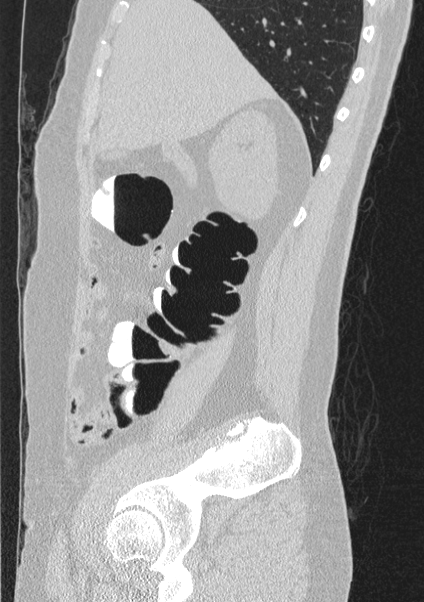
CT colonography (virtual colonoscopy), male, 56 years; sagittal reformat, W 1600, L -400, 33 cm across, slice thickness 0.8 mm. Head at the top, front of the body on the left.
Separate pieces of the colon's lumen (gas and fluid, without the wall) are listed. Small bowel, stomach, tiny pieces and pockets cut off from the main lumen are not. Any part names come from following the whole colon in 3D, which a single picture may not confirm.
Positions are pixels; a box gives two corners and an outline is an SVG path.
The fluid lies against the front wall of the bowel, so the patient is prone (lying on the front).
The plane lies 6 cm right of the midline. The open lumen of the colon shows in 4 places.
| Part | Place | Width | Content |
| --- | --- | --- | --- |
| transverse colon near the right colic (hepatic) flexure | x1=91 y1=174 x2=171 y2=245 | 4.7 cm | 25% of it is fluid, contrast-tagged, about 700 HU, up to 20 mm deep, fluid at x1=91 y1=176 x2=116 y2=231 |
| cecum | x1=108 y1=324 x2=165 y2=359 | 2.6 cm | about 55% fluid, tagged (910 HU), up to 22 mm deep, fluid at x1=108 y1=324 x2=135 y2=359 |
| cecum | outline M175 360L178 362L177 368L162 391L155 409L142 414H138L134 409L129 411L125 405V396L131 390L136 393L140 382L138 379L125 380L122 376L124 369L114 366L112 363L147 364L167 363Z | 2.3 cm | 20% of it is fluid, tagged bright, near 770 HU, up to 20 mm deep, fluid at x1=112 y1=363 x2=137 y2=381 and x1=125 y1=390 x2=135 y2=411 |
| ascending colon | outline M212 213H223L244 223L255 235L252 252L243 255L237 250L236 256L230 257L232 261H246L242 282L235 285L222 281L231 288L226 294H237L238 307L229 314L210 313L223 323L209 324L213 334L207 339L172 343L148 325L147 319L156 313L175 334L187 337L155 305L154 292L160 288L170 297L178 292L167 282L166 272L173 266L187 274L192 269L177 264L173 251L184 241L191 245L192 234L201 236L193 230L197 223L218 226L207 218Z | 3.5 cm | about 5% fluid, contrast-tagged, about 1610 HU, up to 8 mm deep, fluid at x1=173 y1=247 x2=180 y2=263, x1=165 y1=270 x2=170 y2=282 and x1=154 y1=288 x2=163 y2=308 |